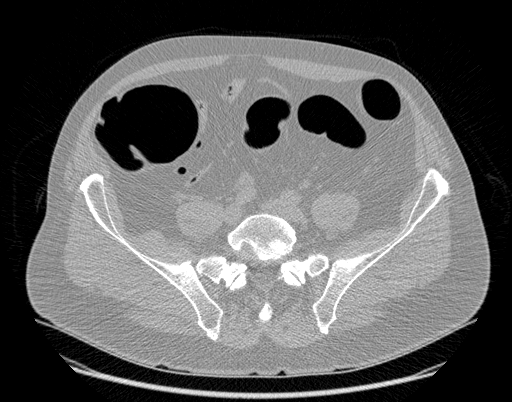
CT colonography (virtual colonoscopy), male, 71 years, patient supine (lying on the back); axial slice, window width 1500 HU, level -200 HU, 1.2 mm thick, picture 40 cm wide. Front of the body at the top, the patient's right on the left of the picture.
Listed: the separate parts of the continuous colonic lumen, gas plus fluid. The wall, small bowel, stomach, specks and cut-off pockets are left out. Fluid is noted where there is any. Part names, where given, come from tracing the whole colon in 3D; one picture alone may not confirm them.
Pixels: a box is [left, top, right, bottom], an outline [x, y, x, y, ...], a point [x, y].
Height: about 5 cm below the iliac crests. Colon lumen: 4 pieces.
1. Cecum, on the patient's right: [95, 85, 197, 169]; 5.5 cm wide.
2. Sigmoid colon, near the midline: [245, 98, 289, 147]; 2.5 cm wide.
3. Sigmoid colon, on the patient's left: outline [318, 95, 337, 101, 353, 116, 364, 132, 364, 140, 360, 145, 351, 147, 334, 141, 328, 137, 325, 130, 316, 133, 304, 129, 298, 118, 299, 107, 307, 99]; 2.8 cm wide.
4. Junction of the sigmoid and descending colon, on the patient's left: [362, 80, 399, 119]; 2.7 cm wide.